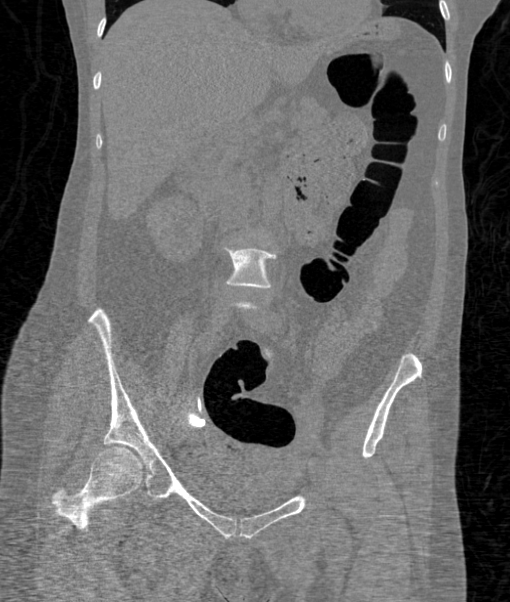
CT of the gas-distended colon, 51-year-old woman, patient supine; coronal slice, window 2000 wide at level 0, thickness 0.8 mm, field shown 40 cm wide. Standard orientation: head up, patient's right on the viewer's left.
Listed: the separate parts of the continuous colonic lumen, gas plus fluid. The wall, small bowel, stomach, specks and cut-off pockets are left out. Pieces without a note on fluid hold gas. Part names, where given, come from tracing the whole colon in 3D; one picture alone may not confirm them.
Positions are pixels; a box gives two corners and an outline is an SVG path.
7 separate pieces of colon lumen.
1. Loop of colon, on the patient's right: x1=187 y1=407 x2=205 y2=427; 1.1 cm wide; filled with fluid, tagged (1510 HU).
2. Loop of colon, near the midline: outline M241 341L258 346L266 362L265 377L248 390L239 378L236 382L240 391L230 399L237 402L239 398H247L285 410L293 421L294 434L284 445L239 440L216 425L209 415L204 397L208 375L215 361L231 348L237 350Z; 3.2 cm wide.
3. Loop of colon, on the patient's left: x1=301 y1=259 x2=348 y2=301; 2.5 cm wide.
4. Loop of colon, on the patient's left: x1=327 y1=54 x2=378 y2=106; 3.2 cm wide.
5. Loop of colon, on the patient's left: outline M373 163L398 168L400 175L386 212L364 241L349 255L334 247L337 241L344 242L337 233L339 219L344 210L353 205L351 197L361 181L384 186L366 175L369 165Z; 2.8 cm wide.
6. Loop of colon, on the patient's left: x1=372 y1=76 x2=416 y2=141; 3.0 cm wide.
7. Loop of colon, on the patient's left: x1=372 y1=144 x2=406 y2=162; 1.4 cm wide.